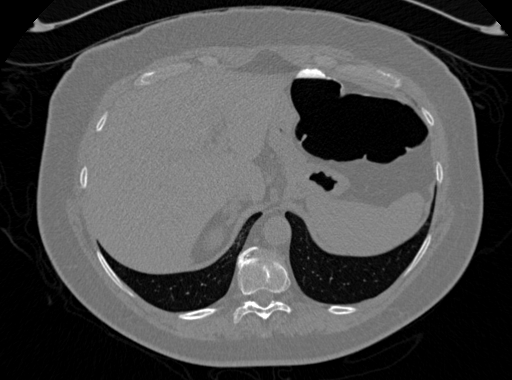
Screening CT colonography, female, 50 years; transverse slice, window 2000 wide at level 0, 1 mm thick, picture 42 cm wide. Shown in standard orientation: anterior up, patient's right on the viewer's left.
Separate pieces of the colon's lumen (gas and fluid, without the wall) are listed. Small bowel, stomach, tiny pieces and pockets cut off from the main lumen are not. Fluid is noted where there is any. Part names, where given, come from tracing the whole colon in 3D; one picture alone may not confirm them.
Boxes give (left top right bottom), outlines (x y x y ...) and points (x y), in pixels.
Position: prone, as the fluid layers on the front side.
The slice lies about 18 cm above the top of the iliac crests. Colon lumen: one piece.
1. Splenic flexure running into the transverse colon, on the patient's left: outline (303 69 318 69 331 77 340 86 340 98 354 94 408 106 425 126 426 135 418 144 406 145 402 154 387 162 370 160 366 153 336 160 309 152 302 144 308 135 303 133 300 139 296 135 301 117 291 94 296 75); 5.1 cm wide; about 5% fluid, tagged bright, near 800 HU, up to 10 mm deep, fluid at (296 69 332 80).